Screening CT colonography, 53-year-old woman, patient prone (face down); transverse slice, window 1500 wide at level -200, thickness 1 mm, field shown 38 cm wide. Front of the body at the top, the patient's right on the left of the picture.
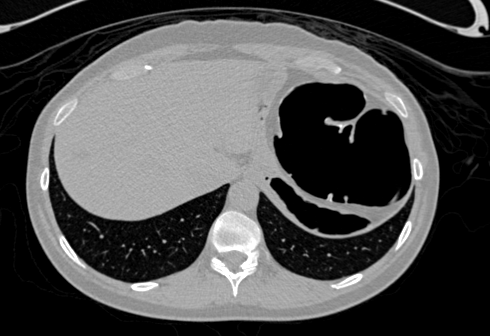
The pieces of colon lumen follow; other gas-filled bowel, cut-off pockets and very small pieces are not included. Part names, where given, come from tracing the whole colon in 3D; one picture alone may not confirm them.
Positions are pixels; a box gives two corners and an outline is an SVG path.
The slice lies about 20 cm above the top of the iliac crests. One piece of colon lumen.
Splenic flexure running into the transverse colon, on the patient's left, at x1=274 y1=83 x2=410 y2=205: 5.2 cm wide, gas, with bright residue at its wall.
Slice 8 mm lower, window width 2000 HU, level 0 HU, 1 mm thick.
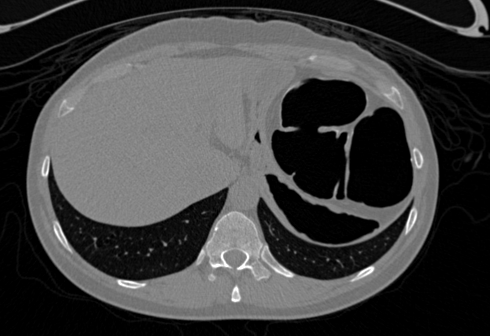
Colon lumen: 2 pieces.
Splenic flexure running into the transverse colon, on the patient's left, at outline M309 79L351 82L364 93V107L353 120L338 125L322 124L316 129L321 134L334 132L336 139L346 133L342 198L336 196L339 180L328 198L299 187L293 178L296 172L287 173L272 148L276 130L286 133L300 129L283 126L282 104L290 91Z: 4.1 cm wide, gas-filled; some tagged residue lies along the wall. Splenic flexure, on the patient's left, at x1=347 y1=108 x2=412 y2=206: 4.8 cm wide, gas-filled, no fluid.
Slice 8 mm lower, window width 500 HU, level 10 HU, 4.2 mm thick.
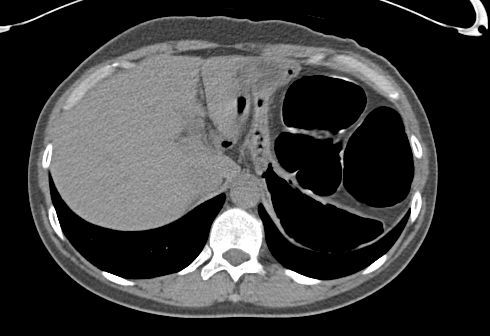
Colon lumen: 3 pieces.
Splenic flexure, on the patient's left, at x1=276 y1=134 x2=340 y2=193: 3.0 cm wide, gas-filled; some tagged residue lies along the wall. Transverse colon near the splenic flexure, on the patient's left, at x1=283 y1=77 x2=365 y2=130: 3.9 cm wide, gas-filled; some tagged residue lies along the wall. Descending colon near the splenic flexure, on the patient's left, at x1=344 y1=108 x2=412 y2=205: 4.3 cm wide, gas only.